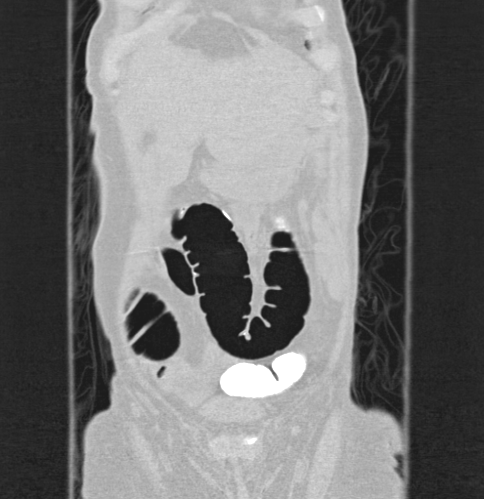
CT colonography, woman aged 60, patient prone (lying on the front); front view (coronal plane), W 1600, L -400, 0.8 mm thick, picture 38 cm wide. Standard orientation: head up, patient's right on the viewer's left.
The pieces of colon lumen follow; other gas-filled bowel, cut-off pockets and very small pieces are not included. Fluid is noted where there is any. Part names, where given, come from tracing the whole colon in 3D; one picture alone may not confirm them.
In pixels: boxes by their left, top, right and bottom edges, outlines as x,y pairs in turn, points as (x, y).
4 separate pieces of colon lumen.
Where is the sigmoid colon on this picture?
Near the midline, outline (291,352,304,360,304,369,298,379,279,391,266,396,233,396,222,389,220,378,230,367,237,364,252,364,271,368,276,358), 2.6 cm wide, fluid-filled, almost no gas, contrast-tagged, about 1340 HU.
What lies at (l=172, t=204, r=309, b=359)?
Transverse colon, 3.7 cm wide, gas-filled; some tagged residue lies along the wall.
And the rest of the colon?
Cecum, on the patient's right, (l=128, t=294, r=178, b=359), 2.6 cm wide.
Transverse colon, on the patient's left, (l=272, t=232, r=293, b=247), 1.1 cm wide.